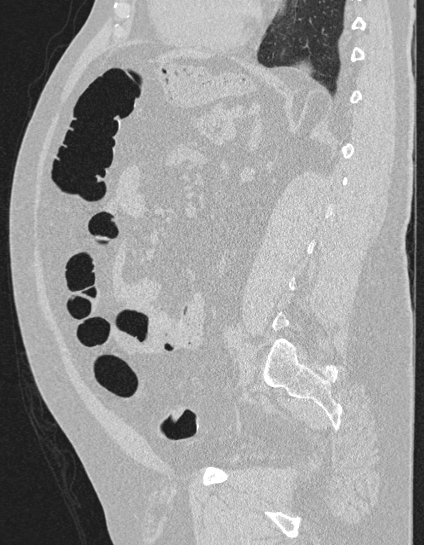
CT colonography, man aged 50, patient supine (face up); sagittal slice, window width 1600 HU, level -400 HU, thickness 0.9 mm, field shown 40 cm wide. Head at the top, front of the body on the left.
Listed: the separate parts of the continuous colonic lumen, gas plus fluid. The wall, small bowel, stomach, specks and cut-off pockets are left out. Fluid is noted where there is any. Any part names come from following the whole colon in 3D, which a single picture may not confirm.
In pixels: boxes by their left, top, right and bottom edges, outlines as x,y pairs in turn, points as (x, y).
The plane lies 4 cm left of the midline. 3 separate pieces of colon lumen.
Transverse colon near the splenic flexure at outline (110,69,120,69,136,83,129,72,135,73,139,77,139,94,126,116,116,114,112,118,117,122,111,136,112,158,103,168,104,175,94,176,96,183,104,183,105,191,99,199,89,200,63,190,53,180,53,164,55,159,60,160,59,148,68,147,63,142,68,130,74,130,70,125,77,119,74,108,80,96): 4.2 cm wide. Sigmoid colon at (l=94, t=356, r=137, b=396): 2.9 cm wide. Sigmoid colon at (l=162, t=410, r=195, b=439): 1.9 cm wide.